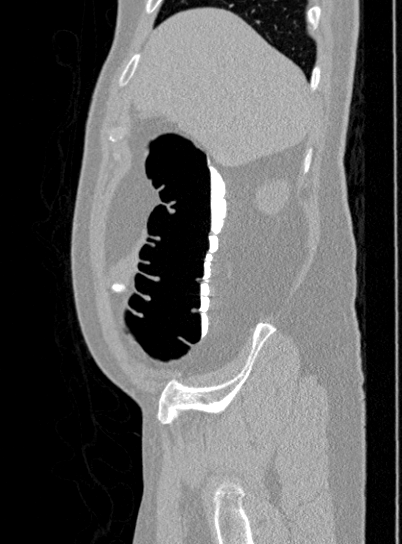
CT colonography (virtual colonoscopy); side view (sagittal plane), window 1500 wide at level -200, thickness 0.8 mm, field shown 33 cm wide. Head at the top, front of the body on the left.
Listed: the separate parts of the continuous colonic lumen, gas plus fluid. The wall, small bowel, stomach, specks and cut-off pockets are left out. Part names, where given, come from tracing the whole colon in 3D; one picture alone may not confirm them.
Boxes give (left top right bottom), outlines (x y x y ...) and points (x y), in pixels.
Patient supine (face up): fluid settles along the back wall.
The plane lies 11 cm right of the midline. One piece of colon lumen.
1. Stretch from the hepatic flexure to the upper cecum or lowest ascending colon: outline (167 134 189 140 208 157 224 184 225 213 210 275 194 279 208 285 206 333 194 343 177 335 189 348 163 360 144 350 125 313 144 317 128 303 134 293 151 300 135 286 138 273 161 279 138 264 151 263 139 256 145 244 156 245 147 239 161 239 148 233 151 212 159 205 170 214 176 211 175 200 161 200 165 185 155 187 146 173 150 142); 4.6 cm wide; fluid fills about 10%, tagged (1240 HU), fluid at outline (206 157 208 157 210 165 217 171 224 184 224 194 222 197 225 201 225 213 222 218 220 232 215 235 218 244 216 250 211 253 212 259 209 261 210 275 207 279 200 279 203 276 204 270 203 259 209 248 207 236 210 231 210 172) and (198 283 209 336).